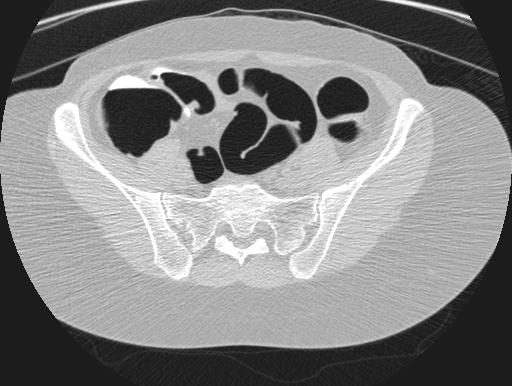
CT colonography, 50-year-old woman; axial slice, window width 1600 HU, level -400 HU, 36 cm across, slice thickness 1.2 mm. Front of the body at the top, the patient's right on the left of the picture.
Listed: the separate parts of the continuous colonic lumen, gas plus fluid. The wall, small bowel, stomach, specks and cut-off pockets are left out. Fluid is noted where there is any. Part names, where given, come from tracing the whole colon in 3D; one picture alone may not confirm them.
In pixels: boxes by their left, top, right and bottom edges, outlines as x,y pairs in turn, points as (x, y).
Position: prone (face down), as the fluid layers on the anterior side.
The slice lies about 5 cm below the iliac crests. The open lumen of the colon shows in 4 places.
Cecum, on the patient's right, at (l=104, t=76, r=180, b=155): 4.3 cm wide, about 10% fluid, tagged bright, near 850 HU, up to 10 mm deep, fluid at (l=109, t=76, r=157, b=90). Colonic loop, on the patient's right, at outline (161,68,183,72,186,76,203,83,212,96,212,108,202,113,196,111,201,107,200,103,195,98,186,103,165,84,160,73): 1.6 cm wide, 5% of it is fluid, tagged (480 HU), up to 5 mm deep, fluid at (l=160, t=68, r=172, b=74). Sigmoid-descending junction, on the patient's left, at (l=318, t=77, r=367, b=117): 2.5 cm wide. Sigmoid-descending junction, on the patient's left, at (l=329, t=122, r=356, b=140): 1.2 cm wide.